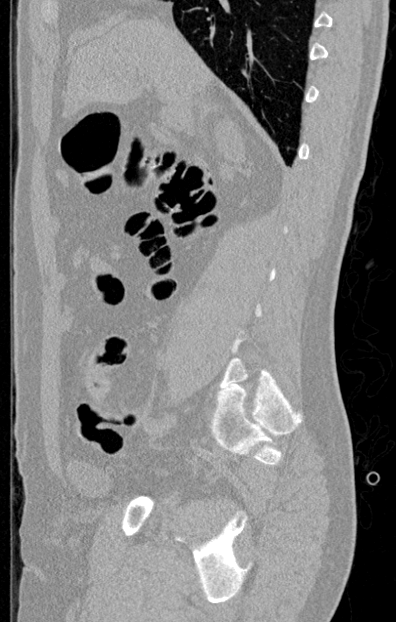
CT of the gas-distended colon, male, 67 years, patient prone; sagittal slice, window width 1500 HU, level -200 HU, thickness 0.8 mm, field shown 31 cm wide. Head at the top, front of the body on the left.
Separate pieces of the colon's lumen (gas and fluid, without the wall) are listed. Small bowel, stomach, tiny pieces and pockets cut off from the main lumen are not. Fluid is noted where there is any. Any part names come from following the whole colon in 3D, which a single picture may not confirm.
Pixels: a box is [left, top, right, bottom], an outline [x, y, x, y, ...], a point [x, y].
The plane lies 4 cm right of the midline. 8 separate pieces of colon lumen.
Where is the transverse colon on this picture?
[61, 113, 119, 172], 3.7 cm wide; [85, 176, 111, 193], 1.1 cm wide.
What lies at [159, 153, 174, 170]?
Right colic (hepatic) flexure, 0.9 cm wide.
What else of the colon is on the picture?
Sigmoid colon, outline [84, 404, 90, 411, 101, 418, 101, 420, 94, 425, 95, 428, 98, 430, 110, 429, 121, 438, 121, 446, 117, 450, 108, 452, 104, 450, 99, 442, 90, 440, 83, 435, 82, 422, 79, 418, 77, 409], 1.6 cm wide.
Right colic (hepatic) flexure, outline [136, 139, 135, 140, 139, 142, 141, 157, 136, 165, 138, 170, 138, 177, 136, 180, 132, 179, 130, 181, 127, 180, 125, 172, 128, 168, 127, 166, 130, 161, 129, 159, 132, 151, 133, 142], 0.9 cm wide.
Right colic (hepatic) flexure running into the ascending colon, outline [182, 162, 184, 168, 180, 174, 181, 179, 189, 167, 197, 167, 202, 173, 200, 187, 188, 192, 188, 196, 192, 197, 203, 191, 193, 203, 198, 203, 208, 192, 214, 197, 215, 202, 209, 211, 198, 214, 193, 219, 176, 222, 172, 215, 183, 210, 181, 204, 177, 202, 171, 207, 162, 201, 162, 206, 167, 211, 163, 211, 157, 207, 156, 199, 164, 192, 160, 188, 161, 184, 170, 182, 177, 170, 176, 167], 1.8 cm wide.
Ascending colon near the right colic (hepatic) flexure, [175, 224, 193, 235], 0.7 cm wide.
Ascending colon near the right colic (hepatic) flexure, [201, 215, 216, 225], 0.7 cm wide.